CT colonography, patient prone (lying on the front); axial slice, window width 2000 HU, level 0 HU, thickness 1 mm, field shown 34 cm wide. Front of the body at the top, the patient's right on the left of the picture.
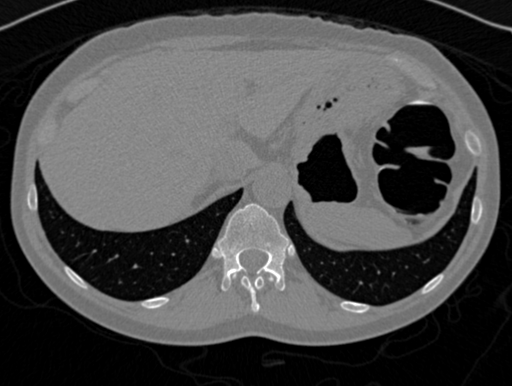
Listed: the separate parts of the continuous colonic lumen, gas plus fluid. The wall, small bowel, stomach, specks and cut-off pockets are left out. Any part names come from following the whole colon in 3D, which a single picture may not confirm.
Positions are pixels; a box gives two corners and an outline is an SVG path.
The slice lies about 16 cm above the top of the iliac crests. One piece of colon lumen.
1. Left colic (splenic) flexure, on the patient's left: x1=373 y1=106 x2=454 y2=213; 3.0 cm wide; gas, with bright residue at its wall.
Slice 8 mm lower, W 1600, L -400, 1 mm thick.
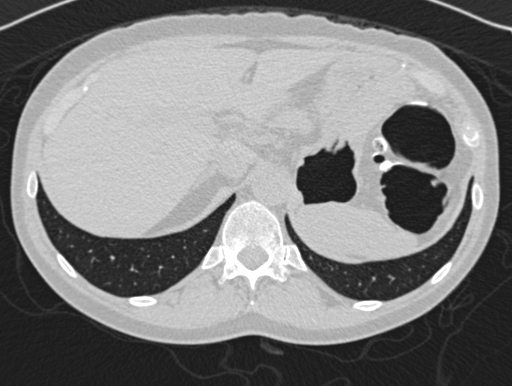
2 separate pieces of colon lumen.
1. Descending colon near the left colic (splenic) flexure, on the patient's left: x1=381 y1=166 x2=446 y2=232; 3.3 cm wide; gas, with bright residue at its wall.
2. Left colic (splenic) flexure, on the patient's left: x1=382 y1=106 x2=454 y2=168; 3.5 cm wide; gas-filled; some tagged residue lies along the wall.
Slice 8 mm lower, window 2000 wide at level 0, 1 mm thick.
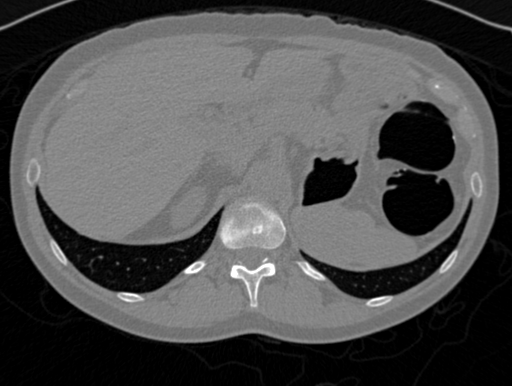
Colon lumen: 2 pieces.
1. Transverse colon near the left colic (splenic) flexure, on the patient's left: x1=378 y1=102 x2=454 y2=170; 3.6 cm wide; gas only.
2. Descending colon near the left colic (splenic) flexure, on the patient's left: x1=383 y1=170 x2=452 y2=234; 3.6 cm wide; no fluid.